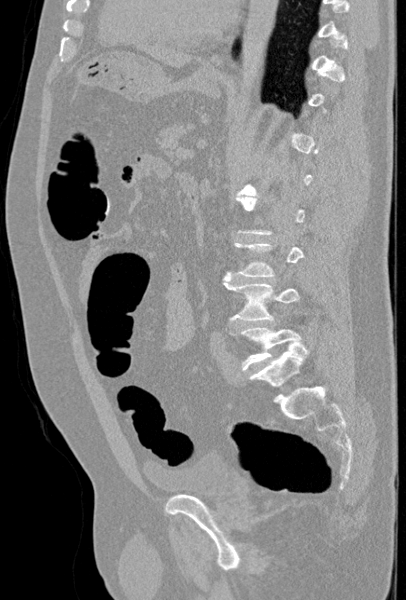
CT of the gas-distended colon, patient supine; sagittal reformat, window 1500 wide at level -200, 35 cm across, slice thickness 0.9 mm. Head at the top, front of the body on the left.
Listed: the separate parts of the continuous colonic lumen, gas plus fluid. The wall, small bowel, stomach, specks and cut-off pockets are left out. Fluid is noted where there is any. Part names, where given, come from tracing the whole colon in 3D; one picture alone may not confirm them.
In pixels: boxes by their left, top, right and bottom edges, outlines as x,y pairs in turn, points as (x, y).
The plane lies 3 cm left of the midline. The open lumen of the colon shows in 4 places.
Transverse colon at (l=47, t=135, r=106, b=239): 4.3 cm wide, gas-filled; some tagged residue lies along the wall. Sigmoid colon at (l=87, t=253, r=149, b=376): 4.6 cm wide. Sigmoid colon at outline (130,386,142,389,155,398,164,415,164,431,176,431,187,436,192,443,192,450,187,458,176,465,170,465,167,458,158,456,140,441,132,417,136,411,133,408,122,410,118,401,121,389): 2.6 cm wide. Upper rectum or lowest sigmoid colon at (l=231, t=423, r=330, b=492): 4.9 cm wide.